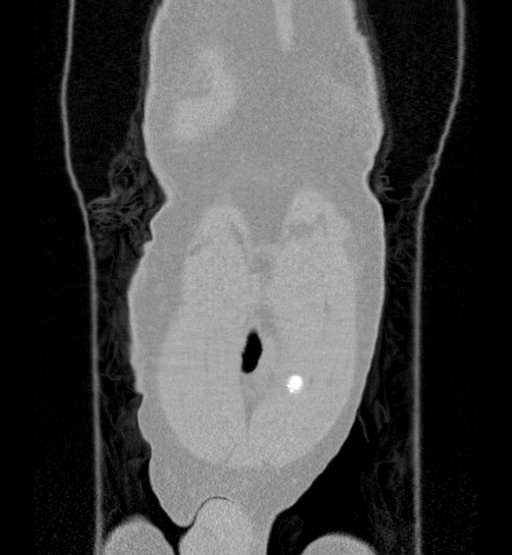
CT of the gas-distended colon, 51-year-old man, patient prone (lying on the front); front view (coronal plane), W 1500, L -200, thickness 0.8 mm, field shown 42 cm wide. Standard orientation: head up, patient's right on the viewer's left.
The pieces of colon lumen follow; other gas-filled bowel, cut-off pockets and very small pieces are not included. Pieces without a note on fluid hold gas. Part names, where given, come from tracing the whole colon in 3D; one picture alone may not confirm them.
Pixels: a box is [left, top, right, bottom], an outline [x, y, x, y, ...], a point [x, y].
One piece of colon lumen.
| Part | Side | Place | Width | Content |
| --- | --- | --- | --- | --- |
| sigmoid colon | on the patient's left | [288, 376, 301, 390] | 0.9 cm | fluid-filled, almost no gas, contrast-tagged, about 600 HU |